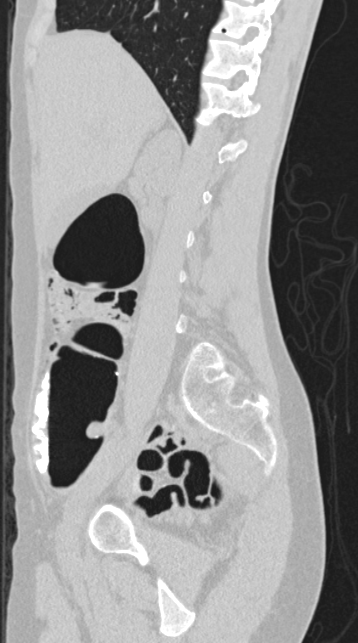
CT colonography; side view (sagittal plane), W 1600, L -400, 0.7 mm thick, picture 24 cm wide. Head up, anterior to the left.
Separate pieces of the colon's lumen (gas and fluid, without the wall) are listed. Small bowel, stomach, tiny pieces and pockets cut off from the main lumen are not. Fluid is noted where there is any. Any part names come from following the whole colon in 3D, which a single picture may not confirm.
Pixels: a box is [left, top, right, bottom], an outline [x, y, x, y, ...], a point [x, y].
Position: prone (lying on the front), as the fluid layers on the front side.
The plane lies 3 cm right of the midline. Colon lumen: 3 pieces.
1. Cecum near the ascending colon: [32, 346, 116, 485]; 4.5 cm wide; fluid fills about 15%, contrast-tagged, about 1130 HU, up to 13 mm deep, fluid at [32, 371, 50, 475].
2. Right colic (hepatic) flexure: [54, 194, 143, 287]; 4.9 cm wide.
3. Ascending colon near the cecum: outline [93, 323, 103, 323, 104, 325, 111, 326, 120, 335, 122, 351, 118, 358, 113, 358, 112, 356, 103, 354, 100, 351, 91, 349, 86, 345, 74, 341, 75, 335, 81, 328, 92, 325]; 1.8 cm wide.